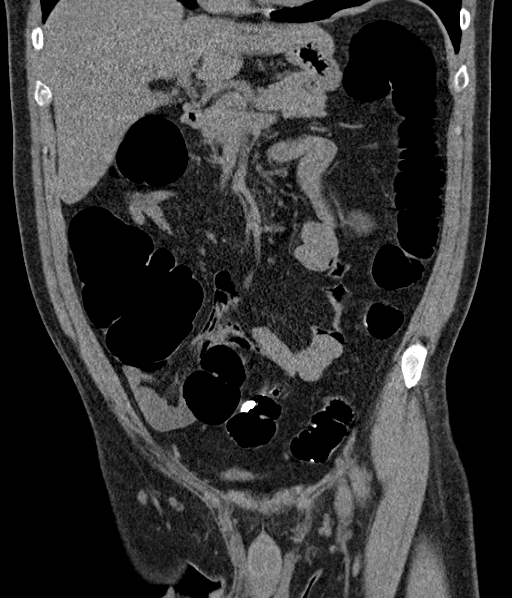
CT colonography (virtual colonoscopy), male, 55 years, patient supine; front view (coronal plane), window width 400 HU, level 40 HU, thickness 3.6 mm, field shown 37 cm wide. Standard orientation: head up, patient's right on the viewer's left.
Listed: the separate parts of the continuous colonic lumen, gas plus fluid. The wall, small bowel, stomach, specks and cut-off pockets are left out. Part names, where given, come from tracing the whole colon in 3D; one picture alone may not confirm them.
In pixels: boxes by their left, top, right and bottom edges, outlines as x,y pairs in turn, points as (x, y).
8 separate pieces of colon lumen.
Cecum near the ascending colon, on the patient's right, at outline (92,208,104,210,149,239,151,247,143,262,145,267,158,251,166,251,173,259,166,273,185,267,200,288,201,300,190,329,165,355,137,364,123,361,111,350,107,337,124,314,112,317,106,325,98,325,86,309,86,283,73,250,71,226,80,213): 5.1 cm wide, gas only. Hepatic flexure, on the patient's right, at (l=118, t=117, r=186, b=184): 3.6 cm wide, gas only. Sigmoid colon, near the midline, at outline (217,347,223,347,236,357,243,377,239,382,227,379,222,382,224,386,238,391,238,399,225,419,209,422,199,418,191,408,187,402,191,395,187,394,185,397,184,388,194,373,203,373,214,380,220,377,219,372,203,365,204,357): 2.9 cm wide, filled with gas. Sigmoid colon, near the midline, at outline (260,396,261,398,269,399,279,409,275,415,264,411,257,413,257,419,260,422,268,421,272,423,273,432,266,440,242,446,228,429,228,422,239,414,248,415,258,405,259,403,255,399): 2.1 cm wide, gas, with bright residue at its wall. Sigmoid colon, on the patient's left, at outline (335,403,345,405,350,411,347,416,349,419,346,421,327,413,332,422,344,428,339,440,328,450,324,460,315,460,305,456,303,458,299,457,292,448,293,442,296,441,298,449,301,451,301,434,305,432,310,437,318,426,317,415,327,413): 1.8 cm wide, gas-filled, no fluid. Descending colon running into the splenic flexure, on the patient's left, at outline (377,22,390,22,409,32,428,50,432,60,431,114,424,127,430,155,437,160,436,170,443,179,435,187,439,190,435,197,439,203,433,207,438,209,433,217,436,232,429,246,431,251,425,256,409,252,399,237,400,213,413,209,398,207,400,193,395,186,400,174,411,173,401,168,401,161,411,163,416,159,404,155,413,148,405,143,411,118,398,106,390,78,386,79,386,93,371,98,351,94,345,84,353,60,353,42,361,30): 4.0 cm wide, filled with gas. Junction of the sigmoid and descending colon, on the patient's left, at (l=369, t=310, r=401, b=336): 1.7 cm wide, no fluid. Junction of the sigmoid and descending colon, on the patient's left, at outline (385,246,397,248,404,261,418,269,418,274,414,276,411,274,408,277,410,282,408,284,392,287,379,283,376,280,373,272,376,257): 2.4 cm wide, gas-filled, no fluid.